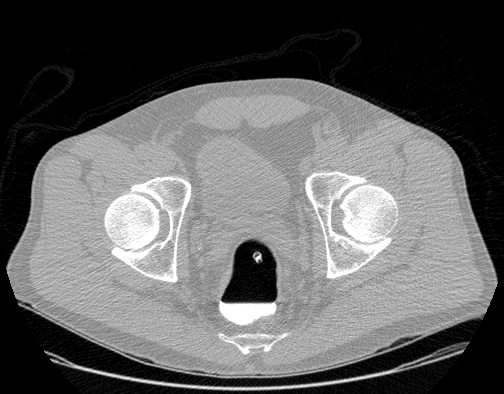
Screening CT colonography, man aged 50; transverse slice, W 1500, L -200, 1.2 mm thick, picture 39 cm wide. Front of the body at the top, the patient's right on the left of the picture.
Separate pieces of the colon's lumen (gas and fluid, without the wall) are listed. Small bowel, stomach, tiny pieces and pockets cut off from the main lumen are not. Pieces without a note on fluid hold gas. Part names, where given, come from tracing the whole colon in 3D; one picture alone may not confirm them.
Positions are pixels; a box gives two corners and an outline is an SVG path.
Patient supine (face up): fluid settles along the posterior wall.
The slice lies about 15 cm below the iliac crests. The open lumen of the colon shows in one place.
1. Rectum, near the midline: x1=221 y1=241 x2=276 y2=324; 3.8 cm wide; 30% of it is fluid, contrast-tagged, about 960 HU, up to 20 mm deep, fluid at x1=221 y1=300 x2=275 y2=324.